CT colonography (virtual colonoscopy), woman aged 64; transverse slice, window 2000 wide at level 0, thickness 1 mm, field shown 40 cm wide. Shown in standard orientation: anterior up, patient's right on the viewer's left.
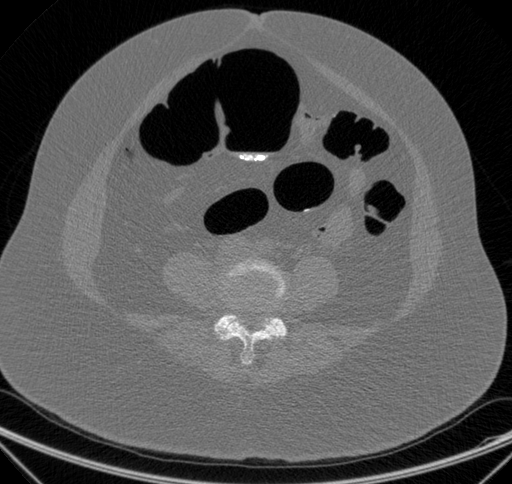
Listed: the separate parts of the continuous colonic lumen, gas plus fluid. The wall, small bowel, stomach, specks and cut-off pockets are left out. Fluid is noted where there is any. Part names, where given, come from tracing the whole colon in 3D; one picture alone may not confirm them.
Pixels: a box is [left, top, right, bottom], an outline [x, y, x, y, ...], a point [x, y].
The fluid lies against the back wall of the bowel, so the patient is supine (lying on the back).
Height: about 1 cm above the top of the iliac crests. The open lumen of the colon shows in 6 places.
1. Colonic loop, across the midline: [140, 49, 298, 164]; 6.1 cm wide; a little fluid, contrast-tagged, about 680 HU, up to 8 mm deep, fluid at [233, 150, 275, 160].
2. Colonic loop, near the midline: [204, 189, 267, 233]; 2.8 cm wide.
3. Colonic loop, on the patient's left: [274, 162, 333, 210]; 3.4 cm wide.
4. Colonic loop, on the patient's left: outline [340, 112, 354, 114, 354, 123, 366, 119, 371, 122, 372, 130, 382, 129, 388, 138, 386, 148, 367, 159, 362, 159, 360, 143, 355, 143, 353, 153, 344, 158, 328, 150, 323, 140, 333, 119]; 2.3 cm wide.
5. Colonic loop, on the patient's left: outline [380, 181, 386, 181, 391, 184, 396, 192, 402, 196, 404, 201, 402, 207, 399, 208, 398, 212, 390, 220, 383, 218, 380, 215, 378, 208, 365, 201, 366, 195]; 2.0 cm wide.
6. Colonic loop, on the patient's left: [366, 217, 384, 233]; 0.9 cm wide.